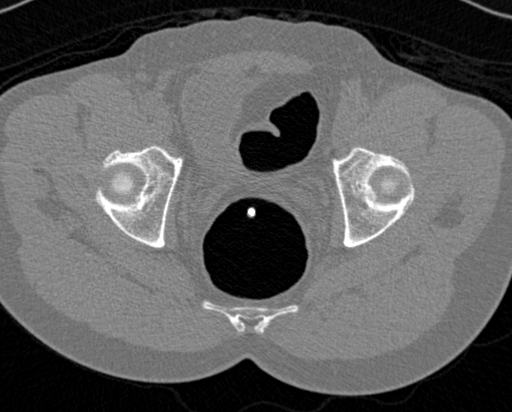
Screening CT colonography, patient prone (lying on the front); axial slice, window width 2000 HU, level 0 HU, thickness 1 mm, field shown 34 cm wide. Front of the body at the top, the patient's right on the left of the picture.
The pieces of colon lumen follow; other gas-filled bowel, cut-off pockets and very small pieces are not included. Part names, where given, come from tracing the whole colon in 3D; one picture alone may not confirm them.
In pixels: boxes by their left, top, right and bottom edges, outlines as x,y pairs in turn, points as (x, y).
Height: about 12 cm below the top of the iliac crests. The open lumen of the colon shows in 2 places.
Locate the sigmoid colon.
Near the midline, outline (303,93,313,98,318,111,315,137,307,153,298,161,272,170,252,169,245,165,239,149,243,135,268,132,280,137,281,131,270,120,271,113), 2.6 cm wide, filled with gas.
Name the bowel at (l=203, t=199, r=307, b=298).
Rectum near the sigmoid colon, 6.4 cm wide, gas, with bright residue at its wall.